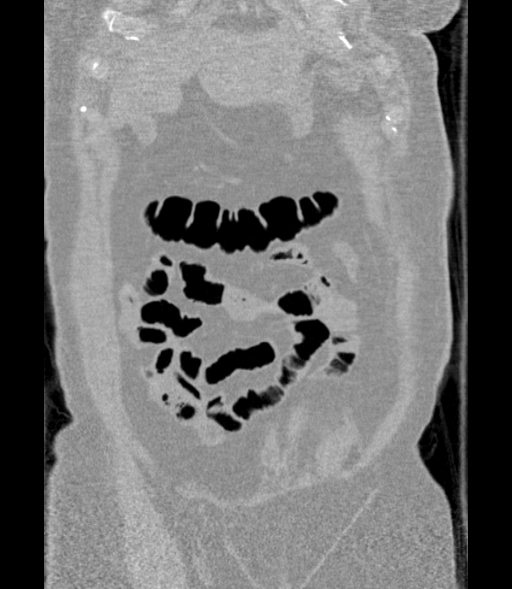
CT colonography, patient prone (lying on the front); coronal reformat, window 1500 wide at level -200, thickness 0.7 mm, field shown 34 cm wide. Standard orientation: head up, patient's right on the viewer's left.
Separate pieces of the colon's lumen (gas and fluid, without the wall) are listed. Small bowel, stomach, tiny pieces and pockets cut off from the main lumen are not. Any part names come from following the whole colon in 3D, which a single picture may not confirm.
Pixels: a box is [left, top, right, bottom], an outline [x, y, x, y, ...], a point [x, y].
One piece of colon lumen.
| Part | Side | Place | Width | Content |
| --- | --- | --- | --- | --- |
| transverse colon | across the midline | outline [316, 193, 334, 196, 336, 203, 331, 211, 317, 222, 302, 225, 290, 239, 275, 236, 262, 250, 246, 244, 240, 250, 226, 251, 218, 241, 202, 247, 182, 237, 167, 240, 153, 230, 146, 213, 156, 202, 156, 218, 165, 200, 176, 196, 191, 202, 184, 223, 186, 229, 194, 221, 196, 205, 205, 201, 218, 205, 217, 229, 224, 211, 230, 222, 233, 217, 238, 222, 241, 210, 252, 212, 266, 229, 268, 223, 260, 212, 261, 205, 280, 196, 291, 199, 302, 223, 300, 200, 309, 199, 321, 211, 313, 197] | 2.0 cm | filled with gas |